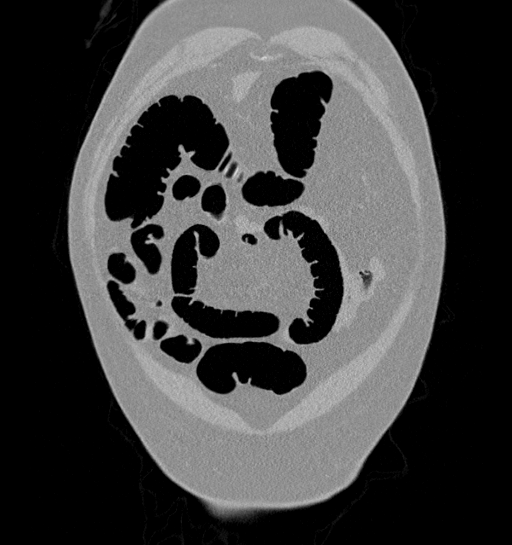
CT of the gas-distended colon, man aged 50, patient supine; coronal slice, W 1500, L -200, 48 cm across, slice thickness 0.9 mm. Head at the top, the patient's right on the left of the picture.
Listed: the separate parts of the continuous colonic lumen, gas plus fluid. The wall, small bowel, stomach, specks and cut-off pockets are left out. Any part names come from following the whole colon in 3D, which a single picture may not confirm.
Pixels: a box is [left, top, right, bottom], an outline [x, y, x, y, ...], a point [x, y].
The open lumen of the colon shows in 5 places.
Transverse colon near the hepatic flexure, on the patient's right, at outline [167, 96, 175, 96, 181, 102, 185, 96, 199, 99, 215, 119, 213, 123, 223, 128, 228, 144, 214, 168, 207, 170, 192, 160, 194, 149, 186, 151, 179, 143, 178, 164, 172, 169, 166, 167, 168, 175, 159, 177, 165, 184, 162, 192, 156, 191, 163, 198, 159, 209, 132, 227, 132, 216, 114, 220, 106, 211, 110, 175, 119, 176, 113, 169, 114, 159, 122, 157, 124, 146, 131, 146, 126, 141, 132, 128, 144, 127, 138, 122, 142, 114, 155, 103, 160, 107, 159, 101]: 4.3 cm wide, gas-filled, no fluid. Sigmoid colon, across the midline, at [197, 342, 305, 393]: 4.0 cm wide, no fluid. Transverse colon, on the patient's right, at [219, 155, 230, 170]: 0.4 cm wide, gas only. Transverse colon, near the midline, at [242, 171, 303, 205]: 3.0 cm wide, filled with gas. Splenic flexure running into the transverse colon, on the patient's left, at [271, 72, 331, 176]: 4.1 cm wide, gas only.